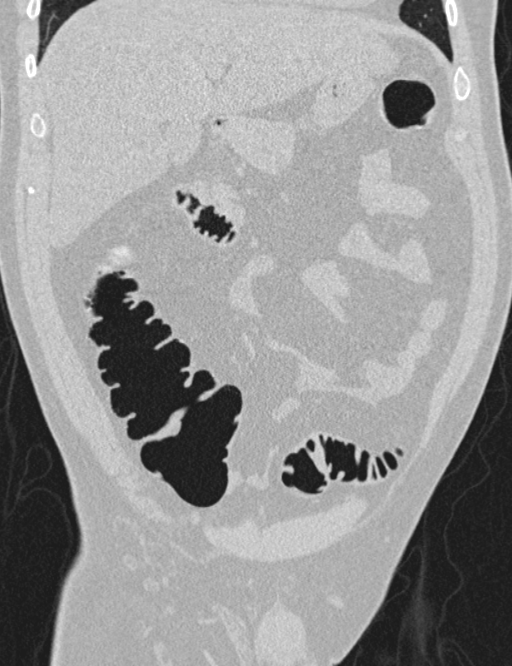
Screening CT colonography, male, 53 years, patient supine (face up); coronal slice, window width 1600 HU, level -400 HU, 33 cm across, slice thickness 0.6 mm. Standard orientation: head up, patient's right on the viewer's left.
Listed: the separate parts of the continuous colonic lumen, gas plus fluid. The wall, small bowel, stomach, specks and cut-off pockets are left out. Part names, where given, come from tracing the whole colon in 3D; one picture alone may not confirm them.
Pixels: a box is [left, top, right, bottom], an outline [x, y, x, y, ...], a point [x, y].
Colon lumen: 5 pieces.
Stretch from the ascending colon to the cecum, on the patient's right, at outline [114, 273, 136, 284, 121, 300, 132, 302, 129, 310, 147, 302, 152, 314, 143, 323, 160, 319, 168, 325, 170, 333, 153, 350, 174, 339, 188, 349, 188, 365, 179, 369, 188, 373, 182, 386, 190, 387, 200, 371, 212, 378, 213, 386, 197, 396, 198, 402, 225, 386, 239, 391, 236, 426, 221, 459, 226, 485, 211, 505, 185, 500, 141, 457, 146, 443, 178, 435, 187, 406, 139, 438, 128, 435, 128, 421, 137, 414, 120, 416, 112, 407, 111, 391, 121, 384, 105, 382, 107, 369, 99, 367, 111, 346, 98, 345, 90, 332, 104, 318, 91, 306, 95, 290]: 3.9 cm wide, no fluid. Sigmoid colon, on the patient's left, at outline [301, 449, 304, 449, 316, 470, 323, 476, 323, 481, 325, 483, 315, 489, 317, 492, 304, 491, 295, 485, 286, 485, 283, 481, 282, 476, 284, 472, 293, 474, 295, 471, 291, 463, 285, 463, 287, 457, 290, 454, 298, 453]: 1.6 cm wide, filled with gas. Sigmoid colon, on the patient's left, at outline [328, 438, 330, 438, 332, 442, 337, 441, 344, 446, 347, 446, 349, 443, 352, 444, 354, 448, 353, 458, 357, 466, 361, 461, 362, 453, 364, 451, 368, 454, 366, 459, 366, 476, 363, 480, 359, 480, 357, 476, 350, 480, 343, 480, 346, 473, 344, 470, 339, 470, 335, 477, 331, 478, 330, 473, 333, 464, 330, 461, 327, 463, 326, 451, 323, 446]: 1.5 cm wide, filled with gas. Splenic flexure, on the patient's left, at [383, 80, 433, 127]: 2.6 cm wide, gas only. Sigmoid colon, on the patient's left, at [384, 452, 396, 468]: 0.5 cm wide, gas only.